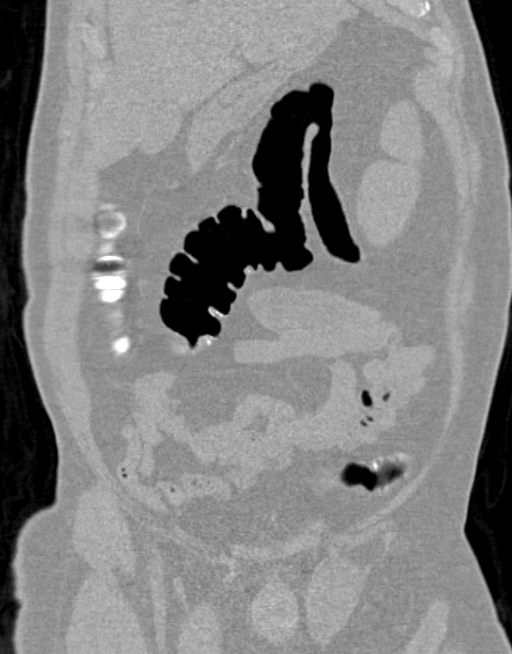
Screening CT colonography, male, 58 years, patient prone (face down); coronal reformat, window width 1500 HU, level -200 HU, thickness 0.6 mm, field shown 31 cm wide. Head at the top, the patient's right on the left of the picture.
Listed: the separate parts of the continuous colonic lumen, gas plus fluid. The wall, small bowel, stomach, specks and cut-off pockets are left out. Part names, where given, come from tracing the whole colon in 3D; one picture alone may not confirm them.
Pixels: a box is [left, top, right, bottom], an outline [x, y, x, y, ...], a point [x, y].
3 separate pieces of colon lumen.
Loop of colon, on the patient's right, at [95, 256, 125, 301]: 1.7 cm wide, both gas and fluid. Loop of colon, across the midline, at outline [318, 83, 332, 91, 328, 182, 358, 258, 350, 262, 330, 252, 314, 219, 309, 173, 320, 126, 311, 121, 302, 137, 297, 209, 310, 262, 296, 270, 280, 260, 271, 270, 247, 263, 240, 286, 225, 284, 235, 294, 226, 314, 210, 304, 206, 308, 219, 323, 216, 335, 202, 333, 191, 345, 161, 315, 168, 277, 182, 280, 171, 263, 184, 254, 198, 264, 185, 250, 187, 235, 210, 217, 218, 225, 218, 214, 229, 205, 238, 207, 242, 219, 251, 210, 264, 232, 276, 231, 258, 208, 263, 184, 253, 160, 274, 104]: 3.2 cm wide, no fluid. Loop of colon, on the patient's left, at [344, 465, 376, 488]: 1.1 cm wide, gas only.